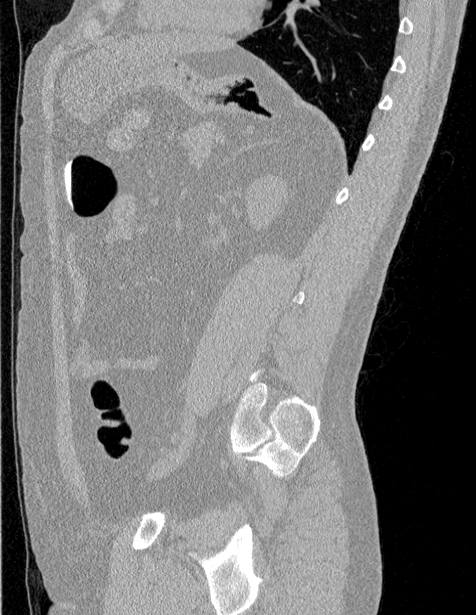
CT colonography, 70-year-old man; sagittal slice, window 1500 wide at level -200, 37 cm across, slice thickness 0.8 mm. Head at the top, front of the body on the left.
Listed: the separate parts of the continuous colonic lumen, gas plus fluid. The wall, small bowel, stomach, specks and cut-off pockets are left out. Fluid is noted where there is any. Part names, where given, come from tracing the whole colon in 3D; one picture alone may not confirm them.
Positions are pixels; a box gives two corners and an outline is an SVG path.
Position: prone (lying on the front), as the fluid layers on the anterior side.
The plane lies 5 cm left of the midline. 3 separate pieces of colon lumen.
| Part | Place | Width | Content |
| --- | --- | --- | --- |
| transverse colon | x1=65 y1=156 x2=116 y2=216 | 3.8 cm | 10% of it is fluid, contrast-tagged, about 890 HU, up to 7 mm deep, fluid at x1=65 y1=162 x2=73 y2=204 |
| sigmoid colon | outline M97 382H105L115 392L118 404L114 408L120 410V413L123 416V420L113 419L110 417H106L103 419L102 414L105 412H109L114 408H99L95 406L91 390Z | 1.7 cm | gas |
| sigmoid colon | outline M123 423L126 424L129 428L130 434L129 437L124 435L118 443L120 445L127 446V448L120 455L115 457L107 451L105 445L98 438V431L102 427L111 429L117 428Z | 1.4 cm | gas |